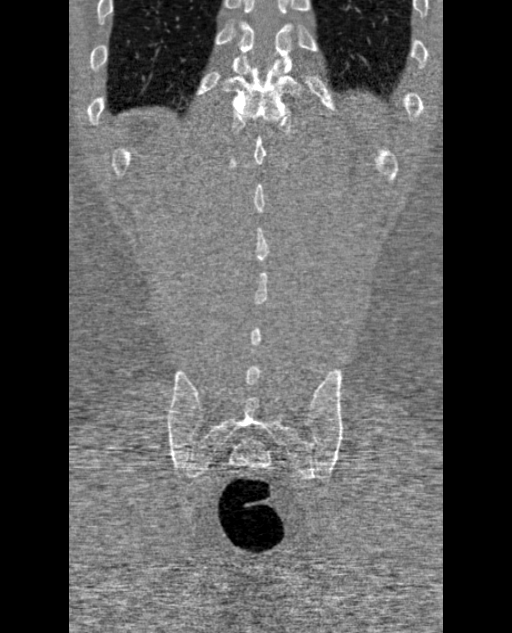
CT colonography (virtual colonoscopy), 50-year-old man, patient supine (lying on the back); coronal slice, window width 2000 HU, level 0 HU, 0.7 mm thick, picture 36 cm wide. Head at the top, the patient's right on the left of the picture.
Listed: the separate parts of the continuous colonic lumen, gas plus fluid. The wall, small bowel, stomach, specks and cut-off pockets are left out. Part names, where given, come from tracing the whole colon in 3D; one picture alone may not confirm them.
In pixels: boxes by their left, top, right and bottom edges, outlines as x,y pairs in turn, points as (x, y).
One piece of colon lumen.
1. Rectum, near the midline: (l=219, t=479, r=283, b=551); 2.7 cm wide; gas only.